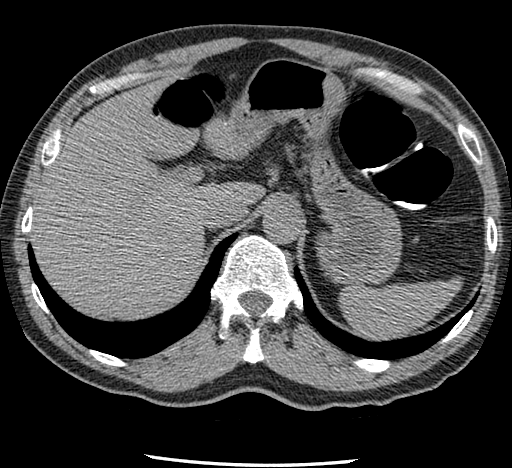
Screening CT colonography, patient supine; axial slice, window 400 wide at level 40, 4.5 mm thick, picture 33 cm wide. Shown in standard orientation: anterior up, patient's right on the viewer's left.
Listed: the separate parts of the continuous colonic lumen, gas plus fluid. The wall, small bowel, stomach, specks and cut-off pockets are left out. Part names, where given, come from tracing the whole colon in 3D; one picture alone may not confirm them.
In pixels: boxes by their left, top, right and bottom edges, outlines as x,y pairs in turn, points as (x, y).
Height: about 16 cm above the top of the iliac crests. Colon lumen: 4 pieces.
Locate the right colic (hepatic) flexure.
On the patient's right, (l=164, t=81, r=209, b=124), 2.3 cm wide, no fluid; on the patient's right, (l=197, t=78, r=215, b=92), 0.5 cm wide, gas only.
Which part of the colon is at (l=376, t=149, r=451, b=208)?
Descending colon running into the splenic flexure, 3.0 cm wide, fluid fills about 5%, tagged (680 HU), up to 6 mm deep, fluid at (l=396, t=199, r=423, b=208).
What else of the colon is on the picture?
Splenic flexure running into the transverse colon, on the patient's left, (l=341, t=94, r=413, b=167), 3.9 cm wide, gas-filled; some tagged residue lies along the wall.